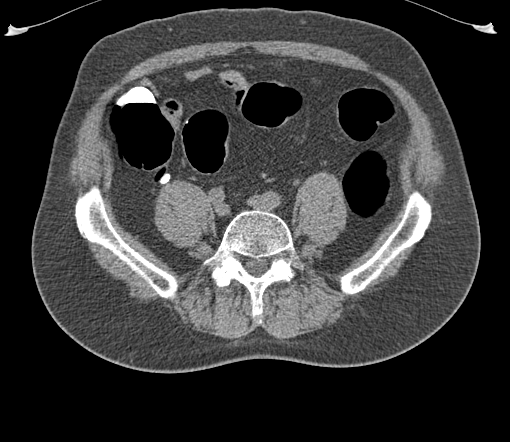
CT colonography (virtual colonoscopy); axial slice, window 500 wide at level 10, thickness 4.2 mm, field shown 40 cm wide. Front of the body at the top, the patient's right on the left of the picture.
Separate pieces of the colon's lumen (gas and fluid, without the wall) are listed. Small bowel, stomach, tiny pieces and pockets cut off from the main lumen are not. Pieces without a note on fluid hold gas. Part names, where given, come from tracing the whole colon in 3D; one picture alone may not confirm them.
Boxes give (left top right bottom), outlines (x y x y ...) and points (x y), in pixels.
Position: prone (lying on the front), as the fluid layers on the front side.
Height: about 2 cm below the top of the iliac crests. Colon lumen: 5 pieces.
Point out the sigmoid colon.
On the patient's right, (184 111 226 171), 3.0 cm wide; near the midline, (243 84 300 125), 3.1 cm wide; on the patient's left, (339 90 391 139), 3.0 cm wide.
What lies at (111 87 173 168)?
Cecum, 3.9 cm wide, 15% of it is fluid, tagged bright, near 1100 HU, up to 17 mm deep, fluid at (117 87 155 108).
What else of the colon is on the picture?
Sigmoid-descending junction, on the patient's left, (344 154 386 213), 3.1 cm wide.